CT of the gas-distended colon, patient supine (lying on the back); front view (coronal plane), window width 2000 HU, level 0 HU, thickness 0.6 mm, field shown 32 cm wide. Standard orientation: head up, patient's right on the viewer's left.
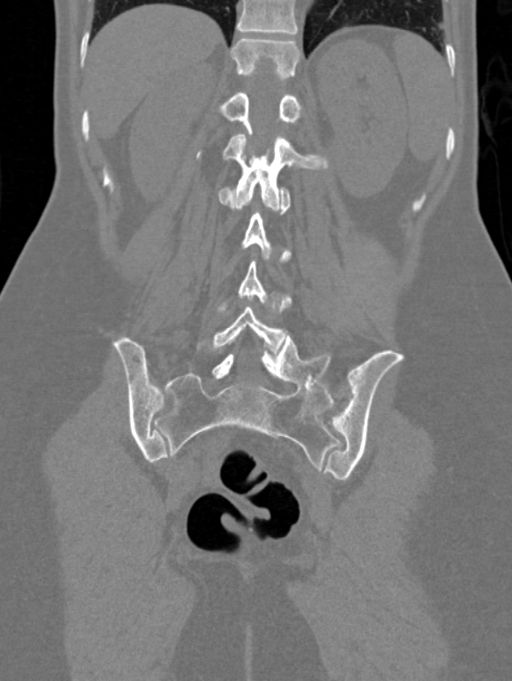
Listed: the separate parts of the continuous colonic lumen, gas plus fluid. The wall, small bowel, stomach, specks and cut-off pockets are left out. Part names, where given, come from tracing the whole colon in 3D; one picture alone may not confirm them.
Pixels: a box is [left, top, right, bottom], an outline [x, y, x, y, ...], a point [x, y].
3 separate pieces of colon lumen.
Colonic loop, on the patient's right, at [188, 494, 243, 549]: 2.1 cm wide, gas only. Colonic loop, near the midline, at outline [231, 454, 247, 455, 254, 462, 252, 469, 245, 477, 244, 483, 246, 485, 253, 483, 263, 472, 265, 473, 264, 478, 255, 483, 246, 492, 240, 493, 233, 491, 227, 487, 221, 478, 221, 468]: 1.6 cm wide, no fluid. Colonic loop, near the midline, at outline [269, 484, 281, 484, 291, 493, 297, 503, 297, 519, 283, 536, 272, 536, 269, 533, 262, 536, 263, 533, 259, 531, 255, 522, 256, 520, 268, 521, 271, 518, 268, 507, 256, 505, 250, 498, 261, 492]: 1.7 cm wide, gas only.